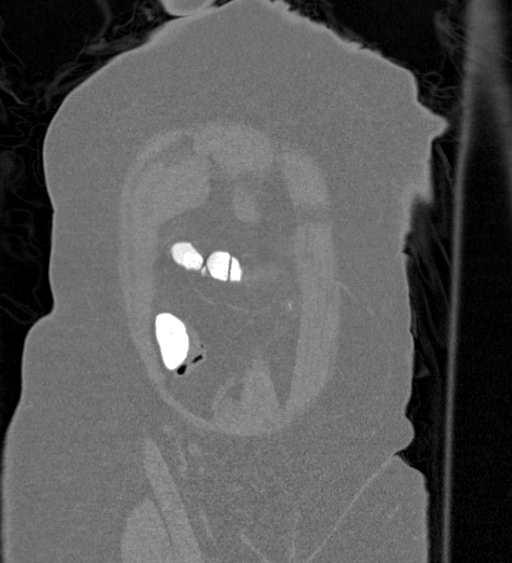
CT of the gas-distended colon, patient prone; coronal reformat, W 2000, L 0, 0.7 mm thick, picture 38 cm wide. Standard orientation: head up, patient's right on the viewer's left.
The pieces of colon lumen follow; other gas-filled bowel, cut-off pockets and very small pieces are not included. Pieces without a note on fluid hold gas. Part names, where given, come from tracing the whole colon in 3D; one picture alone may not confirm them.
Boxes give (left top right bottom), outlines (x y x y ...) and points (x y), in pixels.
The open lumen of the colon shows in 2 places.
| Part | Side | Place | Width | Content |
| --- | --- | --- | --- | --- |
| cecum | on the patient's right | (155 313 188 370) | 2.2 cm | fluid-filled, almost no gas, tagged bright, near 1220 HU |
| transverse colon | on the patient's right | outline (180 242 189 243 204 260 215 251 227 252 239 264 242 273 240 279 220 279 212 276 207 271 203 273 199 269 186 268 173 258 170 251 170 249 174 250 175 244) | 2.0 cm | filled with fluid, tagged (1100 HU) |